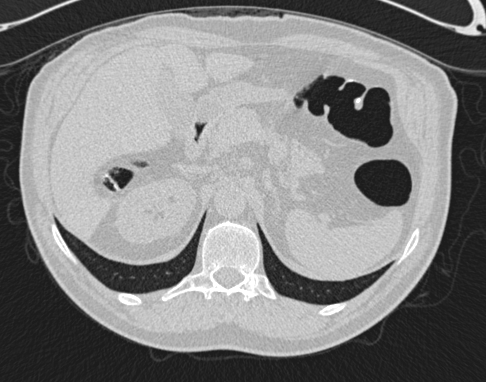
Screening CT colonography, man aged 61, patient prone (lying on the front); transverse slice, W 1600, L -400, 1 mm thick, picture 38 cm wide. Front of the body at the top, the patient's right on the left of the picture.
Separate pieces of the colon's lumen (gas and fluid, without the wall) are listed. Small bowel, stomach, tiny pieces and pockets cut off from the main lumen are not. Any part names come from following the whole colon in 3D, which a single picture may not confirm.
Pixels: a box is [left, top, right, bottom], an outline [x, y, x, y, ...], a point [x, y].
Height: about 13 cm above the top of the iliac crests. 3 separate pieces of colon lumen.
Right colic (hepatic) flexure, on the patient's right, at [111, 168, 131, 187]: 1.0 cm wide, gas only. Transverse colon near the left colic (splenic) flexure, on the patient's left, at outline [321, 76, 323, 80, 333, 76, 342, 78, 344, 80, 337, 87, 339, 91, 347, 83, 362, 85, 364, 90, 352, 100, 357, 111, 363, 107, 370, 89, 383, 89, 388, 96, 388, 120, 392, 131, 387, 142, 372, 146, 342, 133, 329, 121, 330, 106, 326, 103, 322, 105, 323, 113, 314, 114, 302, 93]: 2.8 cm wide, gas, with bright residue at its wall. Descending colon, on the patient's left, at [355, 160, 410, 205]: 3.5 cm wide, gas only.